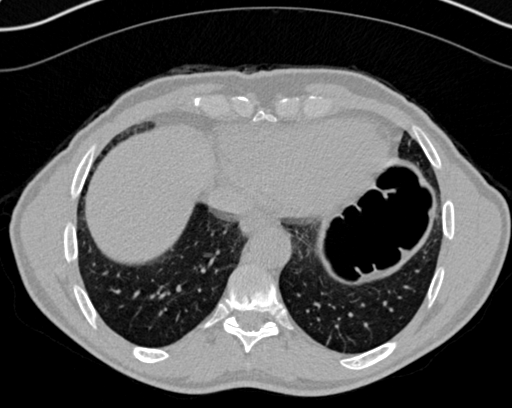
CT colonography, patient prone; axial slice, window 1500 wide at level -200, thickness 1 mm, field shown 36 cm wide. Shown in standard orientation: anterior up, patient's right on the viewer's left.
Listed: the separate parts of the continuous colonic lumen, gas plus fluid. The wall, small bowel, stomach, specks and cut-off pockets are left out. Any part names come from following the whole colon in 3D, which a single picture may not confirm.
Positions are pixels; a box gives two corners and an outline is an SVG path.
The slice lies about 20 cm above the top of the iliac crests. Colon lumen: one piece.
1. Colon, on the patient's left: outline M391 167L411 171L418 185L429 193L425 229L410 248L397 247L399 259L392 265L377 268L373 262L368 272L355 265L353 269L359 276L354 280L344 278L326 255L327 231L335 218H345L346 208L352 206L361 212L358 202L368 191H378L385 200L388 194H394L395 187L377 185V179Z; 3.8 cm wide; gas-filled, no fluid.